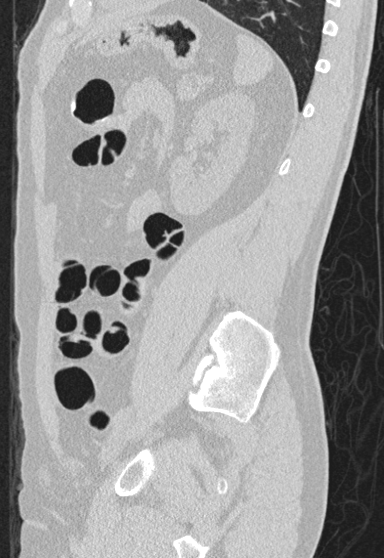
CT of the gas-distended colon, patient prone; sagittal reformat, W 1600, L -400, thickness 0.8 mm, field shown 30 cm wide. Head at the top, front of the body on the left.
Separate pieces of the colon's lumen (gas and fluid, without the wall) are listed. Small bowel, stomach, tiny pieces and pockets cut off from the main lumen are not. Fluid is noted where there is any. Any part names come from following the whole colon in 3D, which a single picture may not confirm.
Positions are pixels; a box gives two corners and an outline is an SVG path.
The plane lies 5 cm left of the midline. 3 separate pieces of colon lumen.
Sigmoid colon at x1=55 y1=368 x2=93 y2=409: 2.8 cm wide. Transverse colon at x1=70 y1=79 x2=113 y2=122: 2.8 cm wide, fluid fills about 5%, contrast-tagged, about 470 HU, up to 5 mm deep, fluid at x1=70 y1=102 x2=76 y2=113. Sigmoid colon at x1=91 y1=412 x2=108 y2=428: 1.1 cm wide.